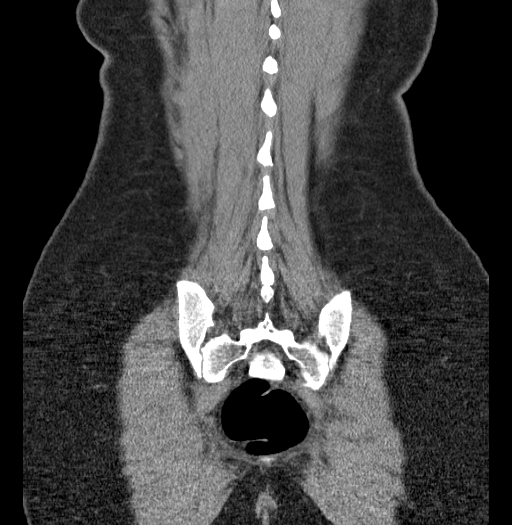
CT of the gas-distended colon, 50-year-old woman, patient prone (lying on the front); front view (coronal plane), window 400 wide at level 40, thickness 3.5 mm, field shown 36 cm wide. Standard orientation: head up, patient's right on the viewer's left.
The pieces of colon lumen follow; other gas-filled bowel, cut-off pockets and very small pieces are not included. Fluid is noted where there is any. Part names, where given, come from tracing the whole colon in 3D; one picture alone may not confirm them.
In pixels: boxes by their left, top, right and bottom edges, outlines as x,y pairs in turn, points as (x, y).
One piece of colon lumen.
Rectum near the sigmoid colon, near the midline, at (l=224, t=382, r=305, b=451): 3.1 cm wide.